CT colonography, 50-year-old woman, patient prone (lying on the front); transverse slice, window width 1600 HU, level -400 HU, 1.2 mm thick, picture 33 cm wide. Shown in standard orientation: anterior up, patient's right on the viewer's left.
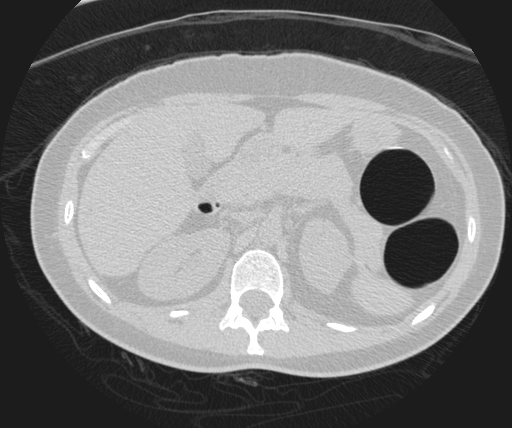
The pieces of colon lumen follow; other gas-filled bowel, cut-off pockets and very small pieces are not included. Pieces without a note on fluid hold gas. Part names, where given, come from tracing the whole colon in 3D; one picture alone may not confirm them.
Positions are pixels; a box gives two corners and an outline is an SVG path.
The slice lies about 12 cm above the top of the iliac crests. 2 separate pieces of colon lumen.
1. Transverse colon near the splenic flexure, on the patient's left: x1=360 y1=150 x2=433 y2=224; 4.5 cm wide.
2. Descending colon, on the patient's left: x1=384 y1=219 x2=457 y2=287; 3.9 cm wide.